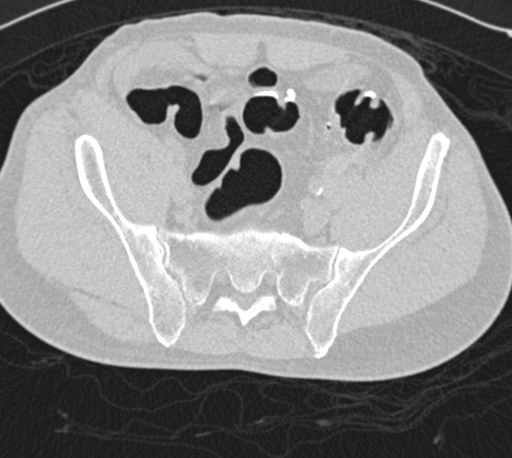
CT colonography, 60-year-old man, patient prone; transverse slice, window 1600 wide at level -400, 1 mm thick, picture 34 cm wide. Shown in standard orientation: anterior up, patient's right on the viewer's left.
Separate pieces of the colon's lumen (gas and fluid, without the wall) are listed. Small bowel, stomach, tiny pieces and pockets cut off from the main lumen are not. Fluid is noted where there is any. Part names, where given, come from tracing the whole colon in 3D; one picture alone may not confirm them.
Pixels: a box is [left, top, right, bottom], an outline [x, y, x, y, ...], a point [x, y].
Height: about 7 cm below the iliac crests. 3 separate pieces of colon lumen.
Upper rectum or lowest sigmoid colon, near the midline, at outline [251, 149, 265, 151, 276, 160, 280, 169, 277, 190, 266, 200, 248, 203, 226, 215, 213, 218, 206, 209, 211, 195, 216, 189, 222, 188, 223, 179, 230, 170, 239, 170, 242, 154]: 2.9 cm wide. Sigmoid colon, near the midline, at [244, 91, 298, 132]: 2.0 cm wide, fluid fills about 10%, tagged (960 HU), up to 8 mm deep, fluid at [286, 91, 293, 102] and [261, 92, 274, 97]. Sigmoid colon, on the patient's left, at outline [356, 90, 358, 93, 353, 101, 354, 107, 358, 106, 365, 98, 369, 98, 368, 107, 374, 110, 381, 105, 382, 101, 390, 117, 381, 136, 376, 138, 376, 133, 373, 130, 368, 130, 359, 143, 353, 142, 347, 137, 347, 128, 344, 125, 342, 126, 341, 115, 336, 109, 336, 103, 340, 97]: 1.8 cm wide.
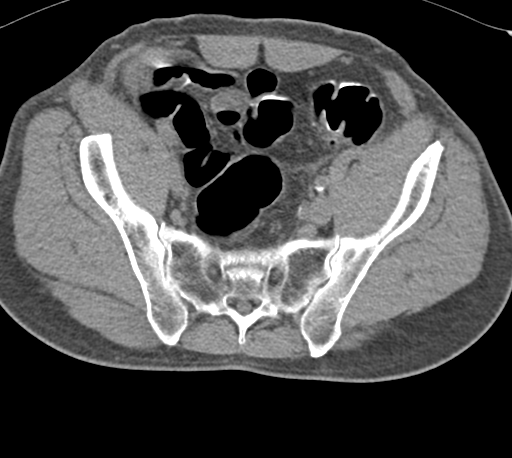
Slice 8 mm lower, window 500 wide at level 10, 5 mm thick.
The open lumen of the colon shows in 3 places.
Upper rectum or lowest sigmoid colon, near the midline, at [198, 158, 280, 231]: 3.3 cm wide. Sigmoid colon, near the midline, at outline [269, 96, 278, 98, 280, 102, 286, 105, 291, 125, 266, 144, 252, 143, 247, 138, 246, 127, 249, 124, 256, 125, 260, 122, 260, 105, 263, 101, 267, 101, 267, 97]: 1.9 cm wide, gas-filled; some tagged residue lies along the wall. Sigmoid colon, on the patient's left, at outline [344, 84, 366, 89, 362, 99, 365, 104, 372, 99, 377, 102, 378, 122, 361, 142, 355, 141, 356, 134, 353, 132, 346, 135, 348, 121, 344, 117, 341, 117, 332, 128, 326, 108, 323, 105, 318, 108, 317, 98, 321, 90, 327, 86, 331, 87, 328, 96, 330, 104, 339, 97, 341, 90, 347, 87]: 2.0 cm wide, gas-filled; some tagged residue lies along the wall.
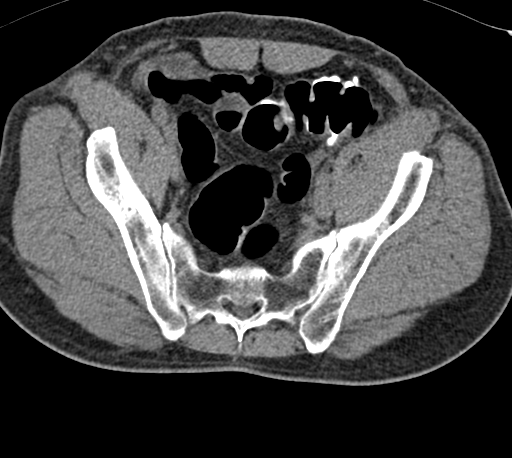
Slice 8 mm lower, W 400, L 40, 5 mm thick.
Colon lumen: 4 pieces.
Upper rectum or lowest sigmoid colon, near the midline, at outline [237, 169, 263, 175, 268, 190, 260, 194, 260, 213, 253, 220, 240, 223, 236, 241, 227, 251, 197, 235, 191, 213, 207, 187]: 3.3 cm wide. Sigmoid colon, near the midline, at [244, 105, 277, 147]: 1.9 cm wide. Rectum, near the midline, at [248, 231, 270, 250]: 1.0 cm wide. Sigmoid colon, on the patient's left, at outline [333, 77, 338, 79, 337, 97, 343, 97, 347, 93, 346, 84, 354, 79, 354, 88, 365, 94, 369, 111, 366, 122, 359, 131, 352, 119, 338, 131, 334, 131, 328, 112, 323, 115, 320, 130, 310, 129, 310, 116, 304, 111, 298, 116, 292, 108, 288, 97, 290, 87, 293, 88, 298, 83, 306, 84, 306, 103, 310, 106, 317, 100, 315, 85, 318, 80]: 1.8 cm wide, fluid fills about 5%, tagged (680 HU), up to 5 mm deep, fluid at [318, 77, 338, 83] and [346, 79, 355, 88].